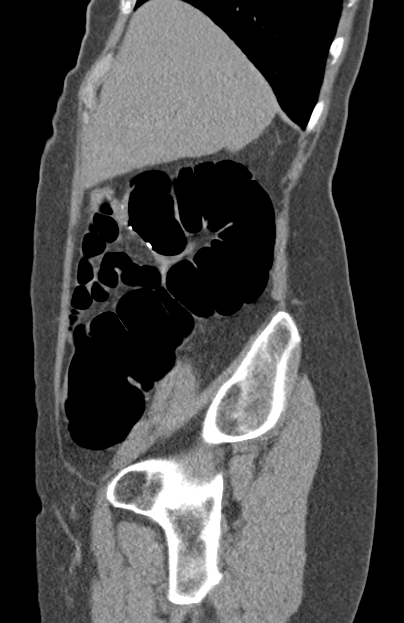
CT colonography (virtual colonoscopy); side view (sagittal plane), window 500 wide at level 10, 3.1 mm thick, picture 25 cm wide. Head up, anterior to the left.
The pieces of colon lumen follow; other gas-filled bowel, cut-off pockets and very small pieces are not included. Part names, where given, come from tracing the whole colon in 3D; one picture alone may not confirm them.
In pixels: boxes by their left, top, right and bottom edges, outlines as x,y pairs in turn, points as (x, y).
Position: prone, as the fluid layers on the anterior side.
The plane lies 8 cm right of the midline. 4 separate pieces of colon lumen.
1. Cecum near the ascending colon: outline (136,290,150,290,154,294,175,327,179,342,172,349,170,366,151,381,150,387,145,388,130,373,124,375,126,383,141,395,142,410,123,437,103,447,84,445,73,437,64,421,68,413,64,399,69,390,63,375,72,364,69,354,77,352,80,336,95,338,92,322,103,313,113,313,129,334,118,306,122,298); 4.3 cm wide; almost all gas.
2. Transverse colon near the hepatic flexure: outline (148,173,159,173,167,180,166,190,160,193,170,197,171,216,185,241,181,250,174,254,155,250,136,229,117,222,118,201,123,193,127,192,131,196,139,179); 2.8 cm wide; 10% of it is fluid, untagged (40 HU), up to 11 mm deep, fluid at (l=116, t=192, r=133, b=229).
3. Ascending colon near the cecum: outline (158,289,163,289,167,295,190,316,191,324,186,333,183,332,171,314,162,297,159,295); 0.9 cm wide; filled with gas.
4. Hepatic flexure running into the ascending colon: (l=167, t=161, r=273, b=315); 3.5 cm wide; gas only.